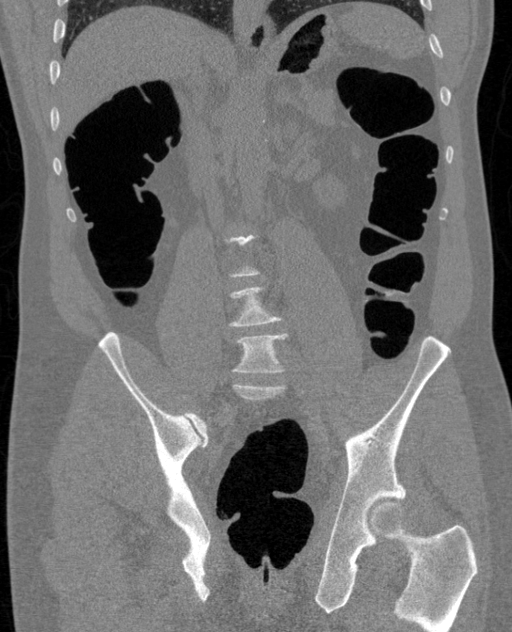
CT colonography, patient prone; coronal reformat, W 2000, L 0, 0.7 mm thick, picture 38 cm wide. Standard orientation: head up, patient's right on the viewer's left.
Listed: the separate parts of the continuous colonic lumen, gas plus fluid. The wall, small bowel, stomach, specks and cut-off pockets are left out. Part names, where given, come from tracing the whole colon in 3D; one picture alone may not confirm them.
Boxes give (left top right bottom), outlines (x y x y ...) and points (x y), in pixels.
8 separate pieces of colon lumen.
1. Right colic (hepatic) flexure running into the ascending colon, on the patient's right: outline (157 81 170 89 178 112 179 138 175 145 171 134 164 138 167 151 158 161 144 152 142 157 152 164 152 170 147 177 140 178 141 185 133 182 131 186 140 203 144 202 142 192 157 199 163 222 154 249 146 258 152 262 147 280 140 286 111 287 100 274 91 250 89 230 94 222 85 219 88 213 82 211 74 195 80 187 70 185 65 147 68 138 76 138 75 130 82 120 120 91 136 87 142 99 151 104 141 86); 5.4 cm wide; gas only.
2. Ascending colon, on the patient's right: (116 292 135 305); 0.9 cm wide; filled with gas.
3. Rectum near the sigmoid colon, near the midline: (217 419 312 568); 4.5 cm wide; gas only.
4. Descending colon near the splenic flexure, on the patient's left: (337 68 433 137); 4.6 cm wide; gas-filled, no fluid.
5. Descending colon, on the patient's left: outline (363 229 371 229 400 243 392 245 378 253 368 254 362 249 360 243 361 233); 1.7 cm wide; filled with gas.
6. Descending colon near the sigmoid colon, on the patient's left: (365 300 413 357); 2.4 cm wide; gas only.
7. Descending colon, on the patient's left: (369 135 437 240); 3.9 cm wide; no fluid.
8. Descending colon, on the patient's left: (369 253 423 291); 2.4 cm wide; no fluid.